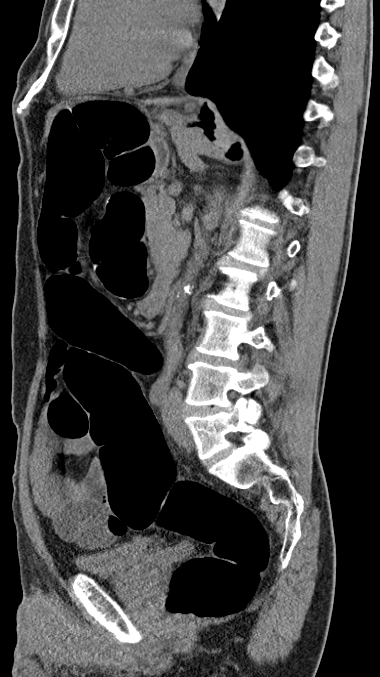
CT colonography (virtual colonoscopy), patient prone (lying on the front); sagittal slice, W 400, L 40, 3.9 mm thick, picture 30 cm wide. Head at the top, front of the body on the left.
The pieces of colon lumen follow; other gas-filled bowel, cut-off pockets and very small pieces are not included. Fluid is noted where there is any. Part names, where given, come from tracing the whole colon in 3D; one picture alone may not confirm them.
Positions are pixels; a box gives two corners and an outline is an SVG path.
The plane lies 2 cm left of the midline. Colon lumen: 4 pieces.
1. Loop of colon: outline M62 276L84 281L106 299L157 352V366L141 371L74 344L57 333L50 324L46 285L53 277Z; 4.4 cm wide.
2. Loop of colon: outline M72 350L126 371L137 384L161 433L174 477L152 518L142 527L127 523L111 506L101 457V449L108 443L98 444L94 439L91 412L74 393L65 374Z; 5.2 cm wide.
3. Loop of colon: x1=90 y1=193 x2=145 y2=297; 3.6 cm wide.
4. Loop of colon: outline M184 483L197 484L237 504L255 518L263 532L267 547L265 563L252 570L256 575L252 593L237 610L199 615L193 610L164 606L168 605L175 574L189 562L211 558L244 566L233 558L218 555L216 540L204 541L160 521L170 494Z; 4.5 cm wide.